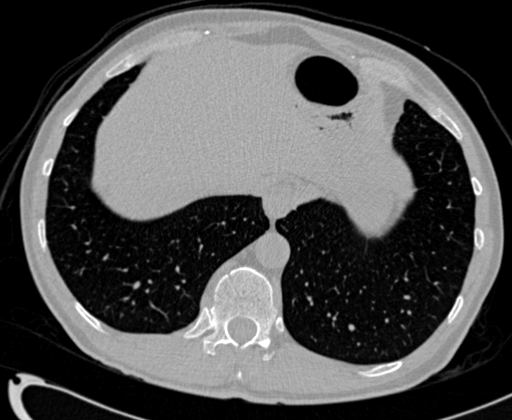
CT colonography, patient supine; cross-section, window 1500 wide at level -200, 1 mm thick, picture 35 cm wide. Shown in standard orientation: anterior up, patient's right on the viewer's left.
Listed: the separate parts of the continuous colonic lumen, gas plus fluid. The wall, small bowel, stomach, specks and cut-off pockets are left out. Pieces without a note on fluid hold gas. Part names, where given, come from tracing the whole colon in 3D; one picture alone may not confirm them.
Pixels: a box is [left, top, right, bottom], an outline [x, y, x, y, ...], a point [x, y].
The slice lies about 16 cm above the iliac crests. One piece of colon lumen.
Transverse colon, on the patient's left, at [295, 56, 357, 105]: 3.1 cm wide.